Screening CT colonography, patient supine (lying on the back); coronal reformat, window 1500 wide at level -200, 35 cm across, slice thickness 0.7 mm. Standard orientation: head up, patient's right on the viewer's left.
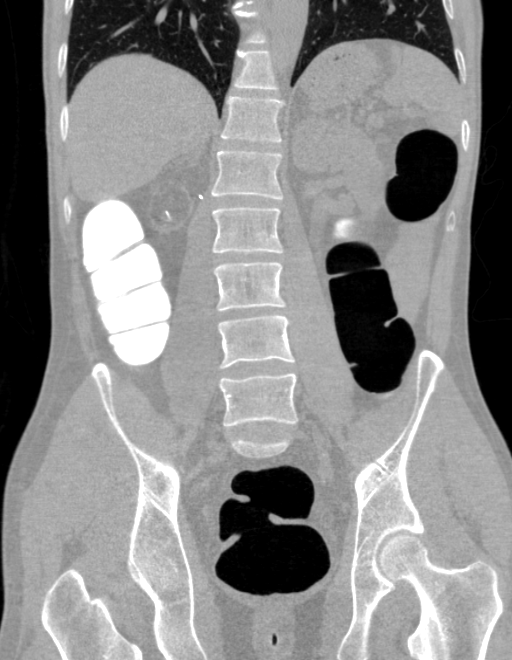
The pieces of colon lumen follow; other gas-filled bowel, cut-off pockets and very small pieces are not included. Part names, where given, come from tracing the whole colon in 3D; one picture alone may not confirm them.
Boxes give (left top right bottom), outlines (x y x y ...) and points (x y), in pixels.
Colon lumen: 5 pieces.
1. Stretch from the hepatic flexure to the upper cecum or lowest ascending colon, on the patient's right: (83 198 170 365); 4.8 cm wide; filled with fluid, tagged bright, near 900 HU.
2. Rectum near the sigmoid colon, near the midline: (216 467 328 593); 4.7 cm wide; gas-filled, no fluid.
3. Descending colon near the sigmoid colon, on the patient's left: outline (344 243 371 249 378 265 364 268 386 273 396 313 382 323 383 327 388 328 401 318 412 332 411 354 392 389 363 388 352 370 358 364 349 362 342 349 330 280 353 271 329 273 327 257 333 248); 4.0 cm wide; gas-filled, no fluid.
4. Descending colon, on the patient's left: (333 215 361 239); 1.4 cm wide; filled with fluid, contrast-tagged, about 300 HU.
5. Descending colon, on the patient's left: (387 130 456 220); 4.1 cm wide; filled with gas.